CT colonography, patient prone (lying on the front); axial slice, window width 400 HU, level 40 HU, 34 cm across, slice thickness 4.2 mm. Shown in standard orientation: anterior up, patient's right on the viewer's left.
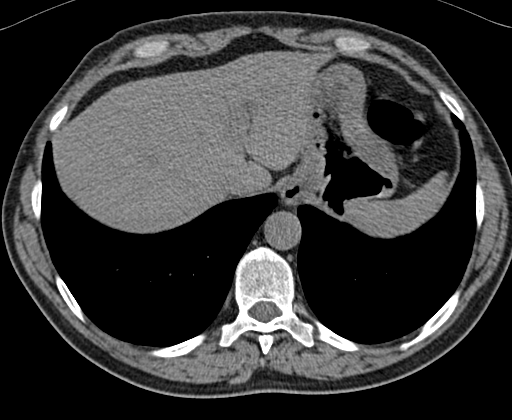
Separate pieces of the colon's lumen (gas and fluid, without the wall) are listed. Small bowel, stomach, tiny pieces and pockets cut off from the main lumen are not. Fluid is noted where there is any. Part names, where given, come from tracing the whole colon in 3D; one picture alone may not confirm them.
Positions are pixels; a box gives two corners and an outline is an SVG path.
Height: about 19 cm above the top of the iliac crests. One piece of colon lumen.
Splenic flexure, on the patient's left, at x1=370 y1=102 x2=417 y2=142: 2.2 cm wide.
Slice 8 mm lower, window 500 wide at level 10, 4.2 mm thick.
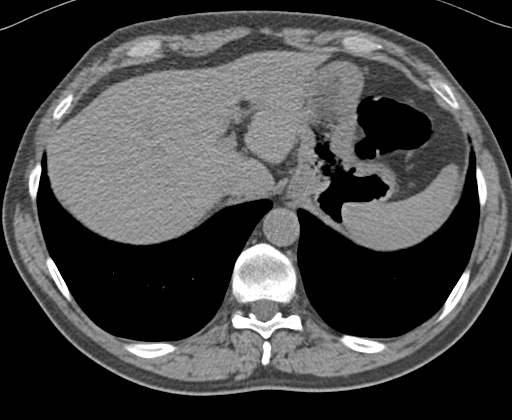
Colon lumen: 2 pieces.
Splenic flexure, on the patient's left, at x1=358 y1=142 x2=374 y2=156: 0.9 cm wide. Splenic flexure, on the patient's left, at x1=360 y1=99 x2=429 y2=147: 2.8 cm wide.
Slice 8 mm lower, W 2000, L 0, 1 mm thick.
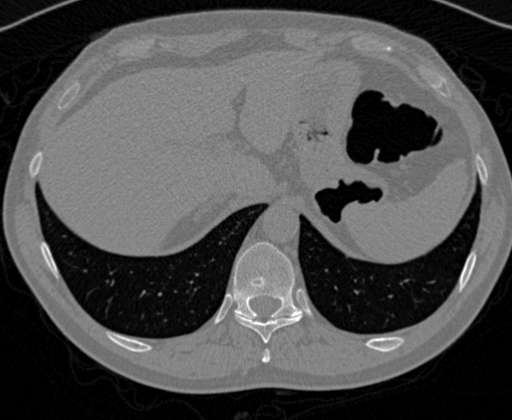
The open lumen of the colon shows in one place.
Splenic flexure, on the patient's left, at x1=347 y1=91 x2=440 y2=163: 3.0 cm wide.